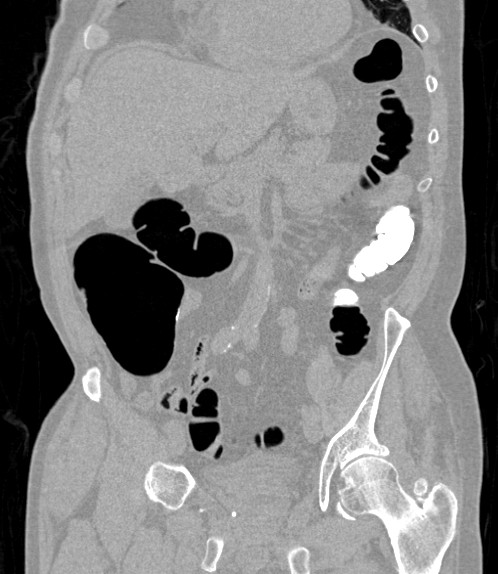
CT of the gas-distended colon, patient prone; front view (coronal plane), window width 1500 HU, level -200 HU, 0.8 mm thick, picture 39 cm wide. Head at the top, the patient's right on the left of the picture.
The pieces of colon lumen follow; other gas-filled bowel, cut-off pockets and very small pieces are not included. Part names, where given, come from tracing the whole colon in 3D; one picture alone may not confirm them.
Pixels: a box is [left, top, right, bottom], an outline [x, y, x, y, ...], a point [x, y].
11 separate pieces of colon lumen.
1. Cecum, on the patient's right: [74, 234, 183, 375]; 6.8 cm wide; gas, with bright residue at its wall.
2. Transverse colon, on the patient's right: outline [161, 198, 176, 202, 181, 206, 179, 210, 187, 214, 188, 223, 178, 230, 193, 230, 191, 248, 194, 251, 202, 233, 215, 233, 227, 239, 232, 252, 229, 264, 209, 275, 188, 275, 166, 264, 158, 257, 156, 249, 143, 244, 137, 232, 147, 224, 136, 228, 134, 217, 142, 206]; 2.8 cm wide; gas only.
3. Sigmoid colon, on the patient's right: [190, 423, 218, 450]; 1.7 cm wide; no fluid.
4. Sigmoid colon, on the patient's right: [193, 389, 216, 415]; 1.4 cm wide; no fluid.
5. Sigmoid colon, on the patient's left: [264, 428, 282, 444]; 1.1 cm wide; no fluid.
6. Sigmoid-descending junction, on the patient's left: [330, 307, 369, 354]; 2.0 cm wide; gas only.
7. Descending colon near the sigmoid colon, on the patient's left: [333, 289, 357, 304]; 1.2 cm wide; fluid-filled, almost no gas, tagged bright, near 960 HU.
8. Descending colon, on the patient's left: outline [397, 206, 408, 209, 408, 216, 413, 224, 413, 234, 408, 248, 399, 259, 388, 264, 383, 270, 366, 275, 363, 280, 351, 278, 349, 268, 357, 255, 373, 241, 388, 236, 384, 232, 378, 232, 377, 226, 386, 213]; 2.2 cm wide; fluid-filled, almost no gas, tagged (2660 HU).
9. Left colic (splenic) flexure, on the patient's left: [354, 39, 401, 82]; 2.6 cm wide; no fluid.
10. Transverse colon, on the patient's left: [367, 167, 379, 183]; 0.6 cm wide; no fluid.
11. Transverse colon near the left colic (splenic) flexure, on the patient's left: outline [386, 98, 399, 100, 403, 112, 411, 123, 410, 141, 404, 146, 407, 152, 398, 160, 396, 167, 388, 173, 377, 168, 372, 162, 374, 156, 385, 161, 390, 159, 386, 153, 377, 149, 377, 146, 386, 144, 380, 140, 385, 132, 378, 125, 378, 116, 380, 114, 389, 115, 394, 112, 392, 108, 385, 108, 382, 105, 381, 101]; 2.1 cm wide; gas only.